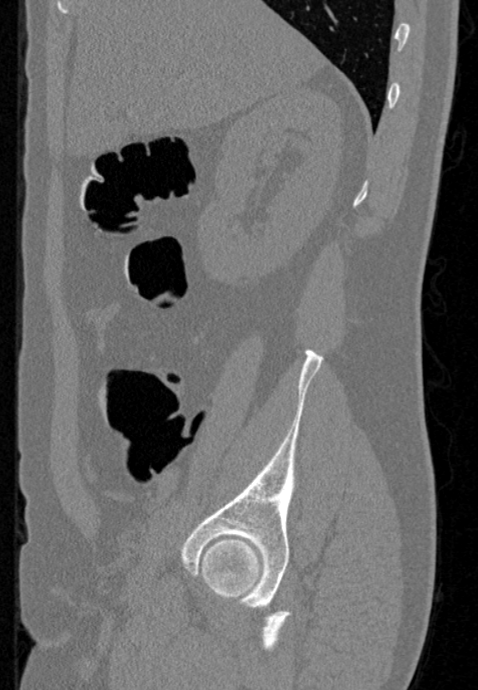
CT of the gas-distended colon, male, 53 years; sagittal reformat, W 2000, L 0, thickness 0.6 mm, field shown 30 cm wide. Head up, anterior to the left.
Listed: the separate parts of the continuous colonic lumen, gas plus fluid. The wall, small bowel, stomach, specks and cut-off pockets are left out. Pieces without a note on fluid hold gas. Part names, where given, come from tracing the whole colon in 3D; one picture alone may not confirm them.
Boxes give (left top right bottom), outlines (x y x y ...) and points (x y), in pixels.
Patient prone (lying on the front): fluid settles along the front wall.
The plane lies 7 cm right of the midline. The open lumen of the colon shows in 3 places.
Transverse colon running into the hepatic flexure at outline (166 137 171 142 179 138 186 147 194 172 193 180 186 185 187 193 178 196 171 189 166 198 155 195 151 199 137 193 132 197 137 210 124 215 135 219 118 225 120 229 131 228 126 232 102 228 90 218 96 210 82 209 80 205 81 187 86 177 92 175 91 166 102 155 113 152 123 162 122 148 133 143 142 143 148 157 149 143): 3.0 cm wide, 5% of it is fluid, contrast-tagged, about 400 HU, fluid at (80 165 103 209). Cecum at outline (119 371 152 375 173 393 177 409 165 419 179 416 184 420 180 431 183 439 192 435 192 422 202 412 192 440 159 472 150 464 150 477 145 480 130 472 128 452 132 442 110 424 100 405 103 380 109 381 109 373): 4.0 cm wide, about 5% fluid, near 180 HU, up to 6 mm deep, fluid at (99 380 108 416). Transverse colon at (129 238 186 298): 3.2 cm wide, gas-filled; some tagged residue lies along the wall.